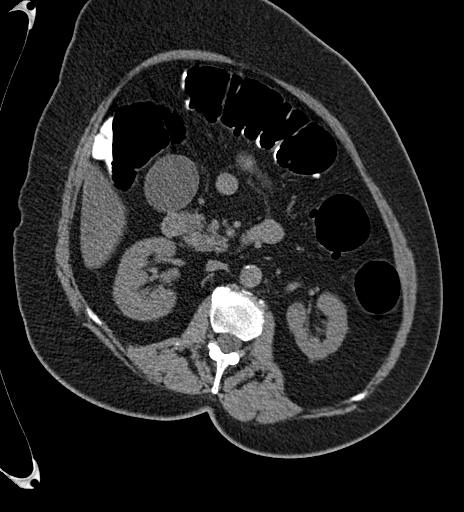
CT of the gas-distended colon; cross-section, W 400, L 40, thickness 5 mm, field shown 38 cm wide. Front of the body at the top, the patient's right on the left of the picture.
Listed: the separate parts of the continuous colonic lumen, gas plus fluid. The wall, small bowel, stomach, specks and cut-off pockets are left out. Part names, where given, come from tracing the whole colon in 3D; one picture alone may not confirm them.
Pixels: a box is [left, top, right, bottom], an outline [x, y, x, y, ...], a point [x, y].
The fluid lies against the right wall of the bowel, so the patient is in right lateral decubitus.
Height: about 8 cm above the top of the iliac crests. Colon lumen: 7 pieces.
| Part | Side | Place | Width | Content |
| --- | --- | --- | --- | --- |
| right colic (hepatic) flexure | on the patient's right | outline [149, 103, 156, 110, 167, 143, 151, 153, 144, 163, 133, 166, 131, 181, 122, 187, 116, 170, 109, 168, 106, 159, 93, 156, 95, 138, 99, 134, 107, 141, 109, 139, 101, 128, 110, 117, 115, 118, 119, 110] | 4.2 cm | fluid fills about 20%, contrast-tagged, about 460 HU, up to 19 mm deep, fluid at [92, 117, 114, 169] |
| right colic (hepatic) flexure | on the patient's right | outline [163, 112, 166, 112, 181, 128, 182, 135, 179, 140, 172, 139, 172, 132] | 0.9 cm | filled with gas |
| transverse colon | near the midline | outline [193, 68, 198, 70, 212, 68, 224, 71, 218, 114, 211, 120, 208, 119, 207, 115, 213, 108, 213, 105, 207, 102, 205, 109, 201, 111, 197, 101, 199, 98, 186, 87, 191, 77, 190, 75, 187, 77, 188, 74, 191, 75, 193, 73] | 2.6 cm | gas-filled, no fluid |
| transverse colon | on the patient's left | outline [234, 77, 239, 80, 227, 104, 228, 111, 240, 93, 243, 82, 252, 80, 277, 94, 282, 106, 289, 105, 283, 116, 283, 123, 290, 120, 293, 111, 301, 113, 305, 121, 286, 136, 274, 140, 271, 146, 262, 145, 263, 128, 258, 130, 254, 138, 246, 135, 248, 126, 245, 123, 235, 133, 237, 126, 224, 120, 227, 117, 224, 114] | 3.4 cm | gas, with bright residue at its wall |
| transverse colon | on the patient's left | [277, 124, 334, 172] | 3.4 cm | gas, with bright residue at its wall |
| transverse colon | on the patient's left | [316, 196, 367, 250] | 3.9 cm | gas-filled, no fluid |
| descending colon | on the patient's left | [356, 263, 398, 312] | 3.3 cm | gas only |